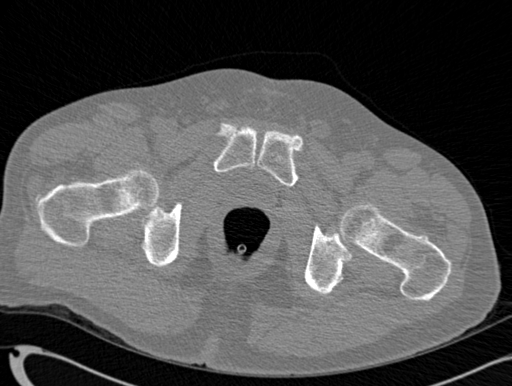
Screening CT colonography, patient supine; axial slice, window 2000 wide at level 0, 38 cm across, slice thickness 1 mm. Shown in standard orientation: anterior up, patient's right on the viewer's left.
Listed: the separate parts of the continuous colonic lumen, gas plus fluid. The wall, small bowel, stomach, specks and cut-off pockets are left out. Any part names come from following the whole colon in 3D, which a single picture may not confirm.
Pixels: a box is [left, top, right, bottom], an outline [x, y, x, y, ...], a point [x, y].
Level: about 17 cm below the iliac crests. One piece of colon lumen.
| Part | Side | Place | Width | Content |
| --- | --- | --- | --- | --- |
| rectum | near the midline | [224, 208, 269, 255] | 2.6 cm | no fluid |